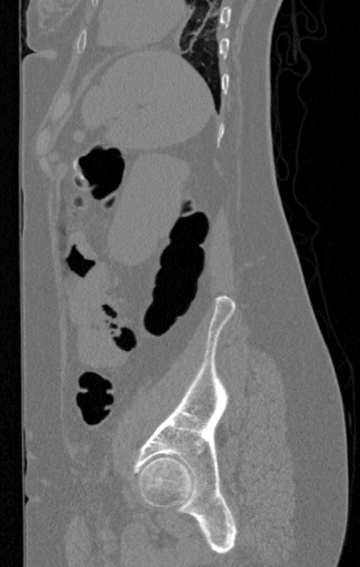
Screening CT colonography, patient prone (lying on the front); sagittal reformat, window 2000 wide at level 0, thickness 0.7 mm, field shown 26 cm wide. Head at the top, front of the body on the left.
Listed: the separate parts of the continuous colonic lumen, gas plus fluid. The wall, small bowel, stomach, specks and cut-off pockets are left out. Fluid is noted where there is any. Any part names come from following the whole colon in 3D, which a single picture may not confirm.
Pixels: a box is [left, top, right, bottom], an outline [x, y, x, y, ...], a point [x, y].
The plane lies 8 cm left of the midline. 3 separate pieces of colon lumen.
1. Splenic flexure: [73, 148, 123, 198]; 2.6 cm wide; 10% of it is fluid, about 190 HU, up to 9 mm deep, fluid at [73, 158, 84, 176].
2. Sigmoid colon: [77, 372, 112, 423]; 1.7 cm wide.
3. Descending colon near the sigmoid colon: outline [196, 213, 205, 216, 207, 230, 197, 245, 202, 249, 203, 261, 194, 296, 182, 314, 156, 335, 146, 328, 145, 317, 154, 300, 156, 278, 162, 267, 161, 256, 171, 243, 170, 234, 177, 220]; 3.0 cm wide.